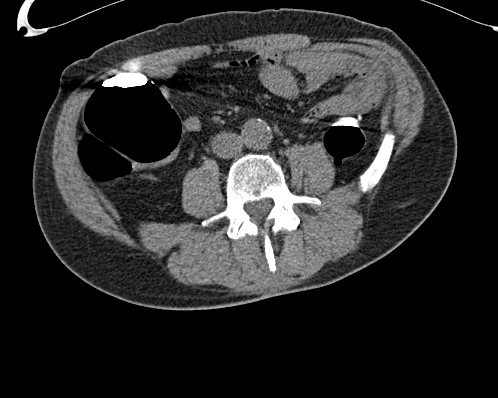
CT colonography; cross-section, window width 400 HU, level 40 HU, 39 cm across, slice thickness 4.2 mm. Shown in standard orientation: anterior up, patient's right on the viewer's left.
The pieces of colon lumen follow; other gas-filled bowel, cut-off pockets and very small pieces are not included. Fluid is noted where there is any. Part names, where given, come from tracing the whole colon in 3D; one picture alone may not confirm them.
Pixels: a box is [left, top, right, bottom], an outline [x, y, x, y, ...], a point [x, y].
Position: prone (face down), as the fluid layers on the front side.
The slice lies at the top of the iliac crests. The open lumen of the colon shows in 3 places.
| Part | Side | Place | Width | Content |
| --- | --- | --- | --- | --- |
| cecum-ascending junction | on the patient's right | outline [86, 137, 97, 141, 127, 162, 129, 169, 126, 172, 107, 178, 95, 177, 85, 166, 80, 153, 80, 146] | 2.4 cm | gas |
| cecum | on the patient's right | [86, 73, 179, 161] | 5.6 cm | about 10% fluid, tagged bright, near 2640 HU, up to 14 mm deep, fluid at [102, 73, 146, 90] |
| descending colon near the sigmoid colon | on the patient's left | outline [351, 119, 362, 136, 362, 144, 356, 151, 341, 156, 339, 163, 337, 164, 335, 163, 335, 157, 326, 147, 325, 136, 331, 128, 334, 127, 335, 123] | 2.6 cm | fluid fills about 10%, contrast-tagged, about 590 HU, up to 7 mm deep, fluid at [334, 119, 356, 127] |
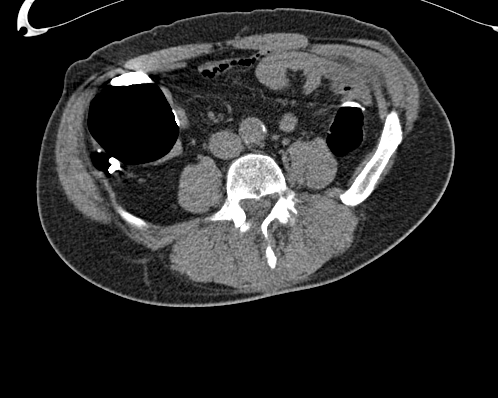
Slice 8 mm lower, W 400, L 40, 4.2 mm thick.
Colon lumen: 2 pieces.
| Part | Side | Place | Width | Content |
| --- | --- | --- | --- | --- |
| cecum | on the patient's right | [89, 72, 177, 162] | 6.0 cm | 10% of it is fluid, contrast-tagged, about 2570 HU, up to 12 mm deep, fluid at [111, 72, 151, 87] |
| descending colon near the sigmoid colon | on the patient's left | [329, 103, 361, 153] | 1.9 cm | fluid fills about 5%, contrast-tagged, about 730 HU, up to 5 mm deep, fluid at [344, 103, 358, 108] |
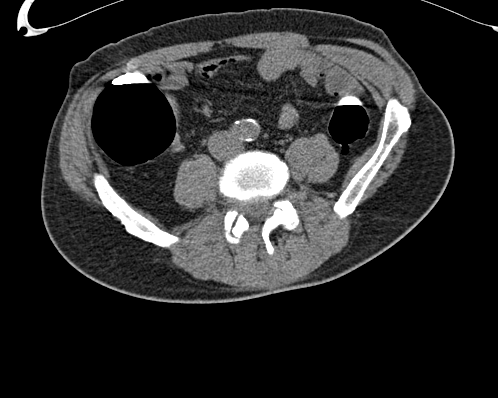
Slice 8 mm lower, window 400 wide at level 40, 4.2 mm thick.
Colon lumen: 2 pieces.
| Part | Side | Place | Width | Content |
| --- | --- | --- | --- | --- |
| cecum | on the patient's right | [93, 73, 174, 163] | 6.1 cm | 5% of it is fluid, tagged (1790 HU), up to 10 mm deep, fluid at [112, 73, 149, 85] |
| junction of the sigmoid and descending colon | on the patient's left | [330, 98, 366, 138] | 2.6 cm | about 10% fluid, contrast-tagged, about 710 HU, up to 7 mm deep, fluid at [340, 98, 359, 106] |